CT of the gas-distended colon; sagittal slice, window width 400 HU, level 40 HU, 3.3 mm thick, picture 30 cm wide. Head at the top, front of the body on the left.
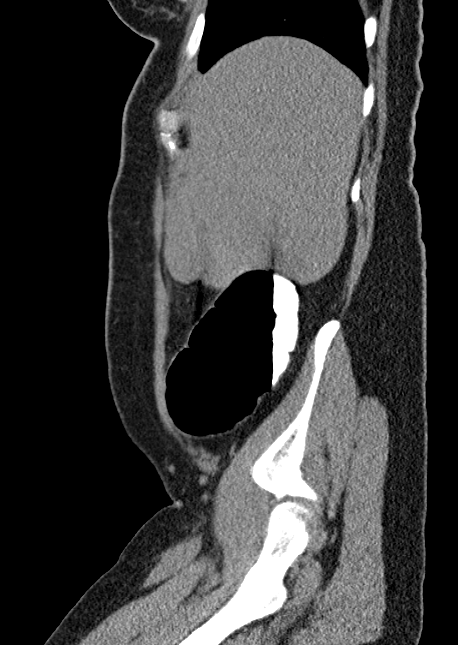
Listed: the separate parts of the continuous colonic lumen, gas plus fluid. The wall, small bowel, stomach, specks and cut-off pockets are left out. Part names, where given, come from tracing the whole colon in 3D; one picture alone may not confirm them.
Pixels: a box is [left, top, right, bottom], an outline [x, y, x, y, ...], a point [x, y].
Position: supine (lying on the back), as the fluid layers on the posterior side.
The plane lies 11 cm right of the midline. One piece of colon lumen.
Ascending colon near the cecum at outline [253, 273, 280, 277, 291, 283, 297, 295, 297, 337, 285, 368, 273, 385, 255, 396, 249, 411, 226, 427, 202, 433, 185, 430, 170, 411, 169, 371, 182, 352, 195, 350, 190, 345, 191, 336, 208, 313, 218, 308, 217, 301, 241, 277]: 6.2 cm wide, about 15% fluid, tagged (620 HU), up to 21 mm deep, fluid at [268, 275, 298, 385].